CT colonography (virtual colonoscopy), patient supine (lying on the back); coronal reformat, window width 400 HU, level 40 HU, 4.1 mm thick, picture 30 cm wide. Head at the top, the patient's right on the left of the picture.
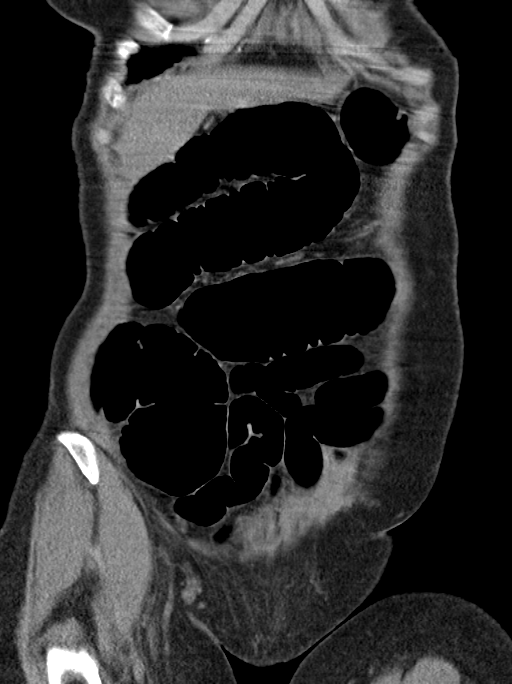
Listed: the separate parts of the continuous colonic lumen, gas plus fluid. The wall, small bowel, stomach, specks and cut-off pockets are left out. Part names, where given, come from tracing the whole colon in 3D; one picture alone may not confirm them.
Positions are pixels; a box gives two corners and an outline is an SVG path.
Colon lumen: 4 pieces.
1. Cecum near the ascending colon, on the patient's right: x1=94 y1=325 x2=226 y2=495; 5.2 cm wide; gas-filled, no fluid.
2. Transverse colon near the hepatic flexure, across the midline: outline M292 104L324 113L352 160L357 187L339 219L323 237L289 252L249 261L240 257L221 269H206L198 261V272H190L192 279L171 301H142L130 262L143 236L179 224L188 210H205L209 201L240 194L248 184L260 183L269 193L277 179L295 183L309 173L290 175L271 167L228 176L218 170L213 187L202 186L190 200L154 217L137 209L145 180L176 165L189 143L211 137L238 113Z; 4.0 cm wide; filled with gas.
3. Transverse colon, on the patient's left: x1=186 y1=259 x2=390 y2=359; 4.8 cm wide; no fluid.
4. Transverse colon near the splenic flexure, on the patient's left: x1=343 y1=91 x2=403 y2=157; 2.9 cm wide; filled with gas.